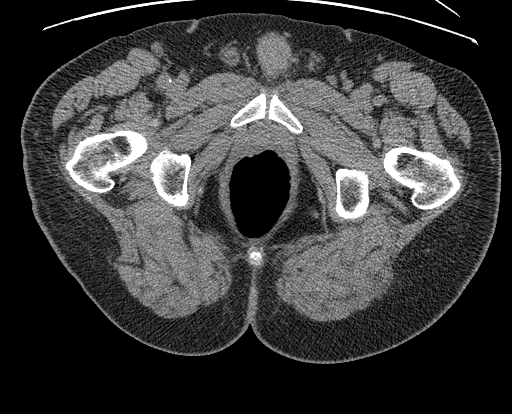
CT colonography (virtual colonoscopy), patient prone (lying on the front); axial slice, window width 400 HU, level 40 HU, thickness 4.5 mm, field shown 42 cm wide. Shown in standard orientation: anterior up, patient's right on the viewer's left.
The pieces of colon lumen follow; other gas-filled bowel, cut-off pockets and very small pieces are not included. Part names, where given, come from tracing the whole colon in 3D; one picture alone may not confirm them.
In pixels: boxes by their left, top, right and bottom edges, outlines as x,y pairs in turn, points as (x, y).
Level: about 19 cm below the top of the iliac crests. Colon lumen: one piece.
1. Rectum, near the midline: (l=232, t=152, r=287, b=233); 4.4 cm wide; no fluid.